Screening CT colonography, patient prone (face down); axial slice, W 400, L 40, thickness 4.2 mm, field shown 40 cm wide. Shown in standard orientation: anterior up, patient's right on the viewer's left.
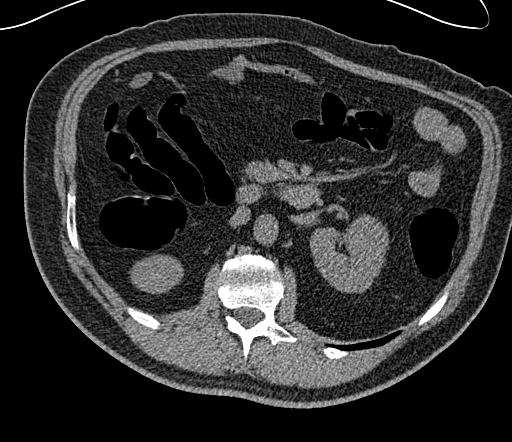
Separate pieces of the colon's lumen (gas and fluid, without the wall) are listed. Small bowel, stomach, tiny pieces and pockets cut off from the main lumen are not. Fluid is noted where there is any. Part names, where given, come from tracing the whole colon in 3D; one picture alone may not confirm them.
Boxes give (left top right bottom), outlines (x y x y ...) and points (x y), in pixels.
Level: about 11 cm above the top of the iliac crests. The open lumen of the colon shows in 2 places.
Ascending colon near the right colic (hepatic) flexure, on the patient's right, at (108 199 184 247): 3.3 cm wide. Descending colon, on the patient's left, at (411 211 456 275): 3.0 cm wide.